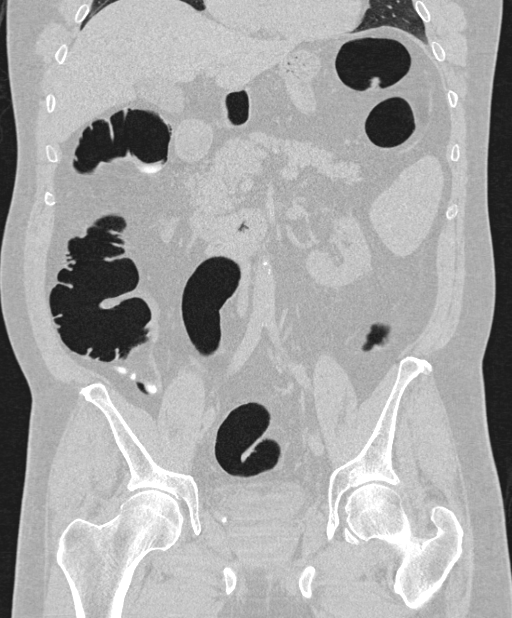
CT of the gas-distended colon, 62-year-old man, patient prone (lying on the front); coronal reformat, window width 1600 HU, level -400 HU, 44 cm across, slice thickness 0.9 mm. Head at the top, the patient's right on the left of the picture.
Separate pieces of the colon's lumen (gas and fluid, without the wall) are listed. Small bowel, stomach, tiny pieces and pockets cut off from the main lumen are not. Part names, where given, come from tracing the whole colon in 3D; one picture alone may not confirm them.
In pixels: boxes by their left, top, right and bottom edges, outlines as x,y pairs in turn, points as (x, y).
The open lumen of the colon shows in 7 places.
Colonic loop, on the patient's right, at outline (105,217,123,221,119,231,106,231,121,241,109,243,123,252,106,255,102,260,129,259,136,269,137,282,134,288,108,296,97,305,109,310,138,298,150,314,142,328,146,331,143,341,129,346,121,356,120,349,115,347,113,358,107,361,90,355,91,346,84,354,72,350,63,341,58,330,61,325,55,321,63,314,53,315,50,304,52,289,58,284,74,287,58,279,62,269,72,271,69,264,76,263,69,241,84,238): 3.9 cm wide, gas only. Colonic loop, on the patient's right, at outline (129,109,156,115,165,125,169,133,166,159,146,162,127,149,124,155,100,160,86,171,75,167,74,161,78,160,75,153,85,129,92,130,92,124,100,120,107,124,109,138,113,141,111,116,121,111,124,120): 3.7 cm wide, filled with gas. Colonic loop, on the patient's right, at outline (218,257,234,262,239,277,236,287,218,309,217,346,204,353,191,340,186,328,183,295,188,280,197,268,203,262): 3.6 cm wide, gas only. Colonic loop, near the midline, at (l=215, t=403, r=278, b=476): 3.1 cm wide, gas only. Colonic loop, on the patient's left, at (l=336, t=38, r=409, b=89): 3.5 cm wide, gas-filled, no fluid. Colonic loop, on the patient's left, at (l=366, t=98, r=414, b=146): 3.8 cm wide, no fluid. Colonic loop, on the patient's left, at outline (375,326,378,328,382,327,381,328,385,331,385,333,381,337,381,340,379,342,374,342,370,345,369,348,366,348,366,344,369,340,368,336,372,331,373,327): 1.1 cm wide, filled with gas.